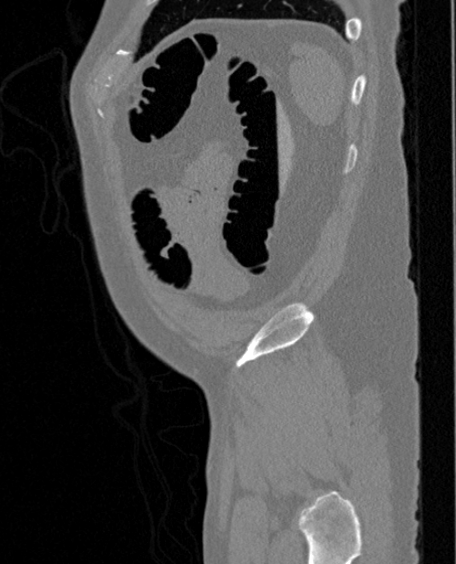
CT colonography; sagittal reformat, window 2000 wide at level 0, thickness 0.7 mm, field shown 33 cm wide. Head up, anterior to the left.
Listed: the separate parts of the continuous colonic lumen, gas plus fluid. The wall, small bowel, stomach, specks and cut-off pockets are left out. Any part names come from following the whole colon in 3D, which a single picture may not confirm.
Pixels: a box is [left, top, right, bottom], an outline [x, y, x, y, ...], a point [x, y].
Position: supine (face up), as the fluid layers on the back side.
The plane lies 14 cm left of the midline. The open lumen of the colon shows in 3 places.
1. Splenic flexure running into the transverse colon: outline [184, 39, 194, 44, 203, 60, 189, 103, 166, 133, 160, 137, 151, 133, 149, 141, 140, 140, 132, 133, 130, 113, 133, 109, 137, 114, 143, 112, 141, 100, 145, 105, 150, 103, 142, 94, 144, 89, 151, 93, 156, 91, 153, 86, 144, 84, 143, 74, 150, 67, 159, 70, 157, 57]; 2.9 cm wide; gas only.
2. Splenic flexure: outline [196, 34, 211, 35, 214, 39, 216, 43, 216, 49, 209, 59, 198, 41, 194, 37]; 1.1 cm wide; gas only.
3. Descending colon near the splenic flexure: outline [245, 62, 255, 68, 246, 81, 264, 79, 266, 85, 261, 93, 272, 92, 274, 101, 281, 105, 293, 142, 283, 193, 273, 204, 272, 224, 265, 230, 267, 257, 253, 266, 238, 261, 223, 234, 224, 224, 232, 222, 228, 214, 238, 212, 229, 208, 229, 201, 233, 195, 240, 198, 242, 194, 234, 190, 234, 184, 238, 180, 248, 181, 239, 176, 240, 163, 254, 162, 256, 159, 247, 153, 259, 147, 249, 145, 244, 135, 248, 126, 241, 119, 247, 111, 237, 112, 240, 100, 231, 101, 229, 96, 230, 76]; 3.0 cm wide; about 15% fluid, near 190 HU, up to 14 mm deep, fluid at [275, 102, 293, 195].